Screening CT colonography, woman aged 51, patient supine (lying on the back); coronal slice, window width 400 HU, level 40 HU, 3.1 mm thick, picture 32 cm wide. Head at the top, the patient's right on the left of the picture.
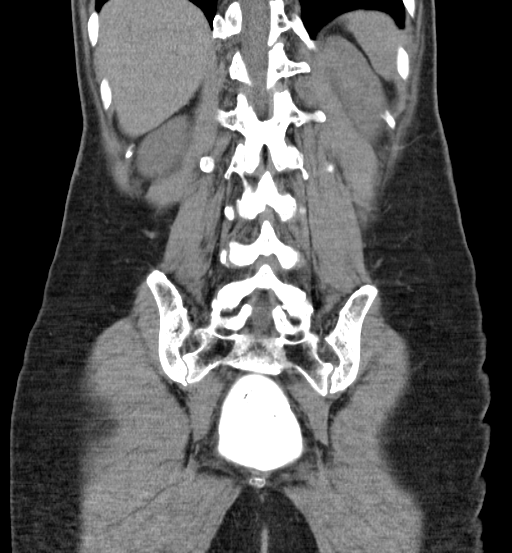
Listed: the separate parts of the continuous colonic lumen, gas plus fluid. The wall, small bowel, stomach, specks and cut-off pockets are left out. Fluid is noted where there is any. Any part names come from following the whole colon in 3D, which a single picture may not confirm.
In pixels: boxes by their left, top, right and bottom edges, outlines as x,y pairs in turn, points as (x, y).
One piece of colon lumen.
1. Rectum near the sigmoid colon, near the midline: (l=217, t=374, r=302, b=469); 4.7 cm wide; filled with fluid, tagged (430 HU).